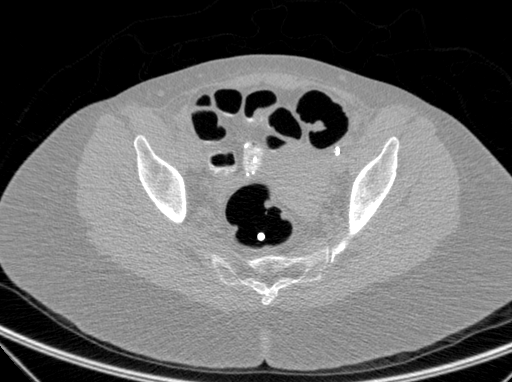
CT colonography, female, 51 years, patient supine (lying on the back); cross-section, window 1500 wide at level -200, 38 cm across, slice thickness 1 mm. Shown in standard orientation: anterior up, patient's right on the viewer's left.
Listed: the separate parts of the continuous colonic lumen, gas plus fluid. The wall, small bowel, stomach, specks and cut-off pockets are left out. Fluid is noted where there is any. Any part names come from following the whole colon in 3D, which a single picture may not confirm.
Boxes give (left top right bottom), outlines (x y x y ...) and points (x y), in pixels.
The slice lies about 8 cm below the top of the iliac crests. The open lumen of the colon shows in 2 places.
Rectosigmoid region, near the midline, at outline (255 185 261 185 264 187 261 188 266 190 267 197 262 203 265 209 263 213 267 215 268 210 274 207 279 210 277 213 279 218 290 225 289 234 279 242 245 244 236 236 239 226 227 218 226 209 231 197 243 187): 2.6 cm wide, gas-filled; some tagged residue lies along the wall. Sigmoid colon, on the patient's left, at outline (311 91 320 92 329 98 332 103 340 107 346 118 346 130 343 134 324 147 317 147 311 142 310 132 316 133 326 130 325 123 321 119 316 119 313 122 306 121 301 118 297 111 300 99): 2.1 cm wide.